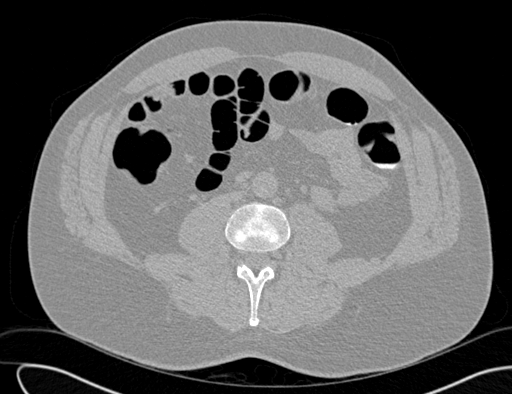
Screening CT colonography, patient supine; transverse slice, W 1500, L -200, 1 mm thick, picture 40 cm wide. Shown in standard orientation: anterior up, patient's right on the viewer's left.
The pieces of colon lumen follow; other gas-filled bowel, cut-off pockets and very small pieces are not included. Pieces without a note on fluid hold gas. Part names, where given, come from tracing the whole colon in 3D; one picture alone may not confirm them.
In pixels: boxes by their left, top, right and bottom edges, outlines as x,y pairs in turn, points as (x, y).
The slice lies about 3 cm above the top of the iliac crests. 4 separate pieces of colon lumen.
Ascending colon, on the patient's right, at (l=113, t=128, r=170, b=183): 3.0 cm wide. Sigmoid colon, near the midline, at (l=270, t=71, r=298, b=99): 2.0 cm wide. Sigmoid colon, on the patient's left, at (l=327, t=88, r=367, b=123): 2.4 cm wide. Descending colon, on the patient's left, at outline (385,122,392,127,393,132,386,131,381,133,388,141,394,144,399,156,396,165,392,168,377,166,369,155,368,153,375,144,374,139,363,145,359,144,358,135,363,126): 2.1 cm wide, fluid fills about 10%, tagged (500 HU), up to 5 mm deep, fluid at (l=375, t=162, r=396, b=168).